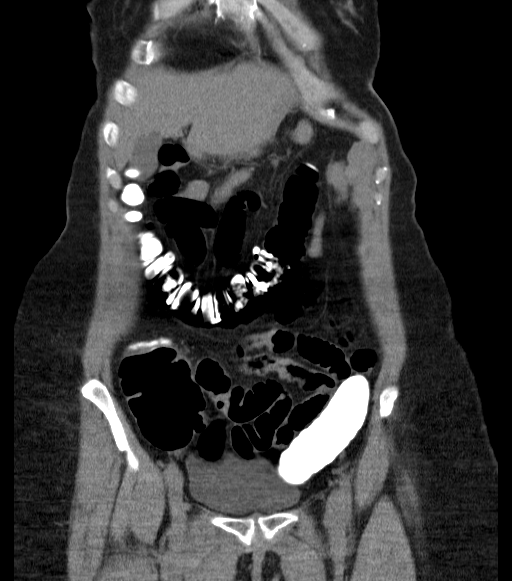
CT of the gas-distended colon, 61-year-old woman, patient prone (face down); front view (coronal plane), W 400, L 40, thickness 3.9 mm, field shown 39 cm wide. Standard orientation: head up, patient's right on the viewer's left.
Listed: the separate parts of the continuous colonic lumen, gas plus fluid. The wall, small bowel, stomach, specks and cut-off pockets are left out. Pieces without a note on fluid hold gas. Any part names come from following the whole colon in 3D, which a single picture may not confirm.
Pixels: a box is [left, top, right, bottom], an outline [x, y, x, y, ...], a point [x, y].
Colon lumen: 5 pieces.
1. Cecum, on the patient's right: [122, 350, 203, 448]; 4.4 cm wide.
2. Transverse colon running into the right colic (hepatic) flexure, on the patient's right: [123, 186, 142, 204]; 1.3 cm wide; fluid-filled, almost no gas, tagged bright, near 1970 HU.
3. Transverse colon, across the midline: outline [303, 170, 310, 171, 313, 177, 305, 181, 314, 187, 315, 194, 301, 237, 301, 251, 260, 306, 234, 321, 200, 323, 187, 320, 164, 304, 152, 281, 146, 278, 148, 265, 140, 258, 140, 236, 148, 233, 160, 243, 158, 257, 172, 257, 169, 264, 183, 275, 182, 286, 189, 283, 199, 297, 229, 294, 234, 276, 246, 276, 254, 262, 262, 261, 260, 252, 268, 249, 268, 234, 281, 224, 280, 212, 287, 201, 288, 183, 294, 177, 306, 177]; 2.6 cm wide; both gas and fluid.
4. Sigmoid colon, on the patient's right: [202, 430, 220, 453]; 1.3 cm wide.
5. Sigmoid colon near the descending colon, on the patient's left: outline [354, 376, 366, 381, 364, 417, 325, 464, 301, 481, 289, 480, 280, 471, 283, 453, 304, 430, 331, 412, 338, 389, 346, 379]; 2.9 cm wide; fluid-filled, almost no gas, tagged bright, near 1180 HU.